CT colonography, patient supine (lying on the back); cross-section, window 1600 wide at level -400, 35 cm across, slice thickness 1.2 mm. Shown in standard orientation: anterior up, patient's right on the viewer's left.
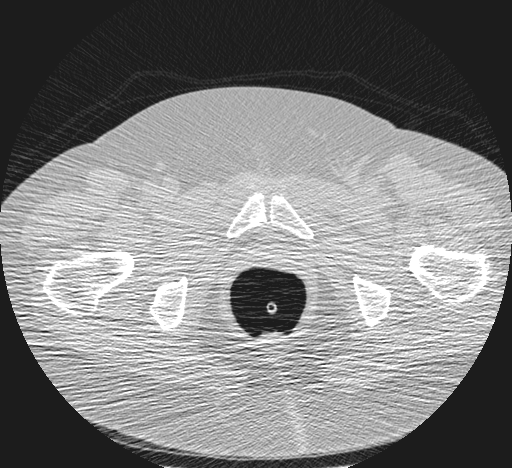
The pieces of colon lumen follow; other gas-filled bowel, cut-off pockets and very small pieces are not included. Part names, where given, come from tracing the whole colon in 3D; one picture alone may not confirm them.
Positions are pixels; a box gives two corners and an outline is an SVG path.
Height: about 17 cm below the top of the iliac crests. The open lumen of the colon shows in one place.
1. Rectum, near the midline: x1=230 y1=268 x2=305 y2=336; 3.7 cm wide; gas, with bright residue at its wall.